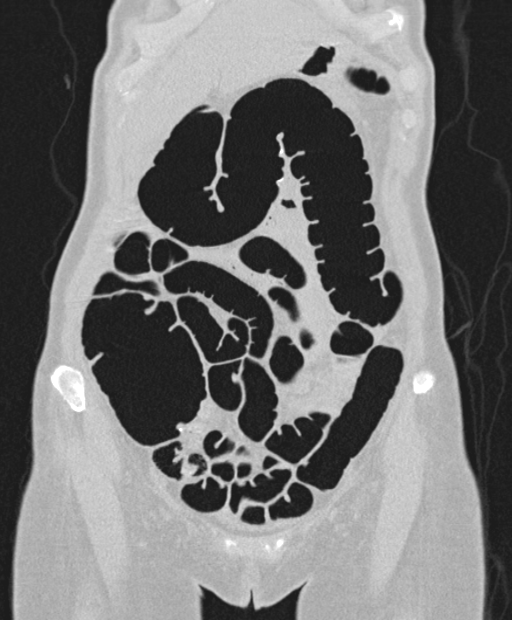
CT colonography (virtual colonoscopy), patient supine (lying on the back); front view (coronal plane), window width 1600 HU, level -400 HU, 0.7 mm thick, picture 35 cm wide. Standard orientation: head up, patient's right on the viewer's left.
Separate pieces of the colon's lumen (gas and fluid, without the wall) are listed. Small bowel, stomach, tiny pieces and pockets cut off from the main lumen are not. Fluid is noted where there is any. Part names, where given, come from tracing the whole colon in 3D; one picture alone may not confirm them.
Positions are pixels; a box gives two corners and an outline is an SVG path.
Colon lumen: 5 pieces.
Cecum, on the patient's right, at x1=82 y1=294 x2=205 y2=445: 6.6 cm wide. Ascending colon running into the cecum, on the patient's right, at outline M108 273L117 276L125 282H151L154 285L153 288L156 291L153 294L143 289H132L123 287L110 291L109 293L94 294L96 285L101 280L102 276Z: 1.2 cm wide. Transverse colon running into the right colic (hepatic) flexure, across the midline, at outline M281 78L303 81L322 92L331 108L350 120L353 131L349 136L360 139L361 158L367 165L364 173L371 182L370 196L361 203L373 208L372 220L361 226L373 225L378 233V245L365 253L380 249L383 254L382 268L368 279L377 278L381 295L386 297L384 277L392 273L401 290L394 314L384 323L371 325L350 317V310L342 314L331 302L330 294L336 288H324L318 264L325 260L315 254L323 244L313 245L309 239V226L319 220L308 219L304 212L303 201L313 197L304 196L301 188L310 181L302 183L305 175L297 178L291 170L292 160L306 152L303 149L287 155L283 131L275 136L277 156L283 160L282 176L275 180L277 193L258 224L237 238L217 245H189L170 234L172 226L164 231L154 224L140 203V182L156 165L154 160L172 131L189 113L205 106L196 111L217 112L222 128L214 152L215 173L202 190L211 191L207 199L215 201L216 210L222 213L225 207L216 187L221 177L229 176L223 171L222 154L231 111L248 92Z: 4.4 cm wide. Sigmoid colon, on the patient's left, at outline M376 346L399 351L402 360L384 411L358 452L349 457L333 487L321 489L300 480L298 468L306 467L327 439L333 422L353 398L362 368Z: 2.5 cm wide. Splenic flexure, on the patient's left, at outline M359 69L373 71L375 74V79L377 81L379 78H384L388 85V89L384 93H378L377 91L366 90L357 86L351 80V74L353 71Z: 1.3 cm wide.